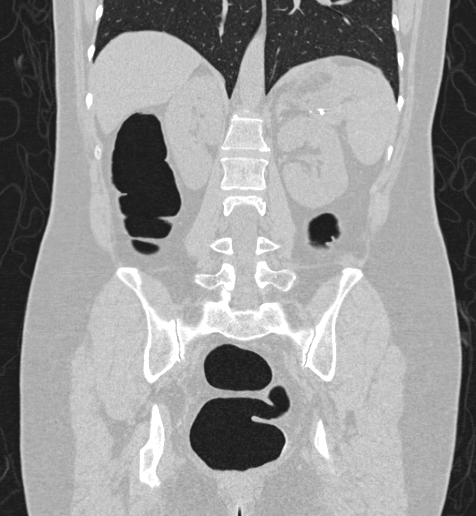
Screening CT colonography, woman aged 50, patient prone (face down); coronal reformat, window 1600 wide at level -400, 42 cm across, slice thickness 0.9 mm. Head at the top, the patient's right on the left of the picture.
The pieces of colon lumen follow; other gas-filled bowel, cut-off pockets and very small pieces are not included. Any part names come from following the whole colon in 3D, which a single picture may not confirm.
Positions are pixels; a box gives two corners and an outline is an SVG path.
Colon lumen: 5 pieces.
1. Right colic (hepatic) flexure running into the ascending colon, on the patient's right: x1=112 y1=113 x2=180 y2=237; 4.6 cm wide; no fluid.
2. Ascending colon near the cecum, on the patient's right: outline M133 240L154 245L157 249L147 253L142 252L134 246Z; 0.9 cm wide; filled with gas.
3. Rectum, across the midline: x1=190 y1=387 x2=288 y2=469; 5.6 cm wide; gas-filled; some tagged residue lies along the wall.
4. Sigmoid colon near the rectum, near the midline: x1=204 y1=345 x2=271 y2=389; 3.9 cm wide; gas-filled, no fluid.
5. Descending colon, on the patient's left: x1=309 y1=214 x2=338 y2=245; 2.1 cm wide; gas only.